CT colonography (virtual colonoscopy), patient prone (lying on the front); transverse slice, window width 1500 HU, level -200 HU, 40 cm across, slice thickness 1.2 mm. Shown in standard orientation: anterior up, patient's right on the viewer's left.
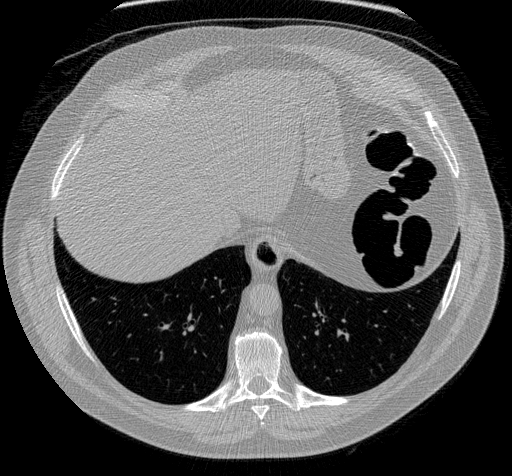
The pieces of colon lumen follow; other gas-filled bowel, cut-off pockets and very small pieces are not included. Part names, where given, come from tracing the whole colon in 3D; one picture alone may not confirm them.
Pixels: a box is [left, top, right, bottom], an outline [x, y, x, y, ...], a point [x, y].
Height: about 23 cm above the iliac crests. The open lumen of the colon shows in 2 places.
1. Descending colon running into the splenic flexure, on the patient's left: outline [414, 158, 422, 158, 434, 167, 427, 191, 414, 199, 398, 197, 407, 205, 404, 212, 397, 215, 385, 210, 381, 218, 397, 222, 392, 245, 396, 258, 404, 253, 402, 225, 409, 217, 417, 216, 428, 223, 430, 241, 422, 264, 413, 266, 413, 274, 398, 285, 385, 287, 366, 270, 362, 260, 365, 253, 357, 251, 354, 243, 353, 224, 356, 212, 370, 195, 378, 190, 396, 191, 389, 179, 402, 179, 405, 173, 399, 171]; 3.0 cm wide; no fluid.
2. Splenic flexure running into the transverse colon, on the patient's left: [366, 132, 411, 170]; 2.6 cm wide; gas, with bright residue at its wall.